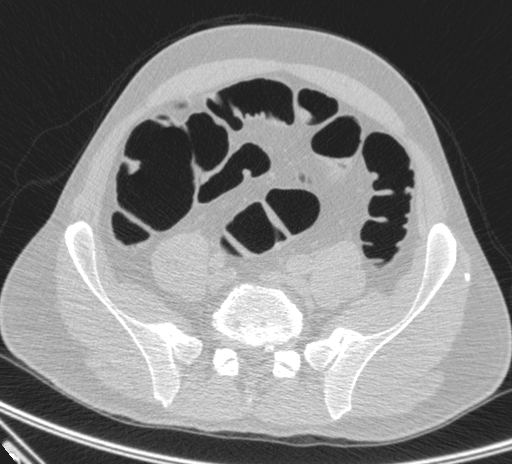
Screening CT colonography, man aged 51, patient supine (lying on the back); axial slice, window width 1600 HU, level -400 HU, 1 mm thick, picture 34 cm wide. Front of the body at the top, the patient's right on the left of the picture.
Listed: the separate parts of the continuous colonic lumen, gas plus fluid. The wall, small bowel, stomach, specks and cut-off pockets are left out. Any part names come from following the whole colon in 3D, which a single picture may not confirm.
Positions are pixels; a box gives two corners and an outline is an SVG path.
Level: about 4 cm below the top of the iliac crests. Colon lumen: 5 pieces.
1. Ascending colon, on the patient's right: outline M115 213H119L129 223L139 227L147 233V237L135 242L133 241L125 243L117 237V234L114 231L115 229L113 227V216Z; 1.3 cm wide; gas only.
2. Cecum near the ascending colon, on the patient's right: outline M201 113L224 129L227 150L210 169L199 165L191 153L193 192L189 208L169 227L156 229L118 200L121 166L132 175L142 163L125 154L127 142L135 128L149 120L188 134L186 123L193 114Z; 4.3 cm wide; no fluid.
3. Sigmoid colon, near the midline: outline M255 203L260 204L274 230L272 245L260 252L248 248L227 228L237 215Z; 2.4 cm wide; gas only.
4. Sigmoid colon, on the patient's left: x1=266 y1=189 x2=318 y2=233; 2.6 cm wide; gas-filled, no fluid.
5. Sigmoid colon near the descending colon, on the patient's left: outline M372 133L391 137L406 154L407 168L412 172V186L406 185L402 191L410 197L408 211L403 214L406 221L401 225L405 232L394 243L396 250L388 260L367 256L364 245L373 246L374 243L361 237L366 222L386 223L389 220L384 215L370 214L372 198L395 193L388 187L374 188L379 174L369 170L363 154L365 141Z; 2.4 cm wide; gas-filled, no fluid.